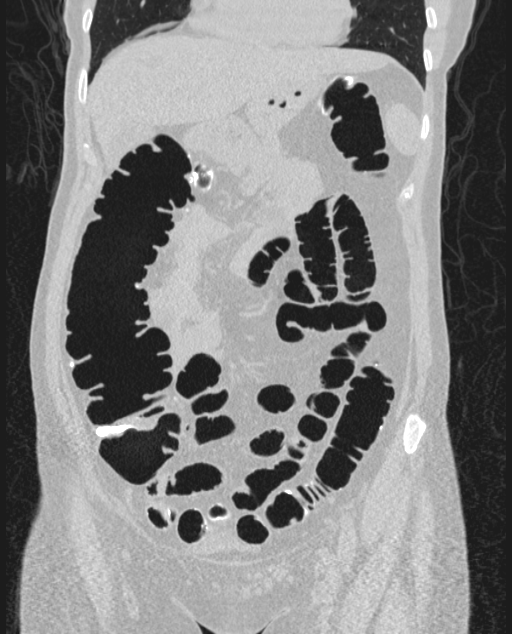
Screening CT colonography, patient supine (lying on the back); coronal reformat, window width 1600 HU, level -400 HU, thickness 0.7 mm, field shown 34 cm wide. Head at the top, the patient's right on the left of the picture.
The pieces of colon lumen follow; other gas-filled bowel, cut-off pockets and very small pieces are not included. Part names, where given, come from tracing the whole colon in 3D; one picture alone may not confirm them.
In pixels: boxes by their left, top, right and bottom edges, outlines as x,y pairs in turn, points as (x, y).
5 separate pieces of colon lumen.
Ascending colon near the cecum, on the patient's right, at outline (158,136,183,150,190,170,182,177,193,199,177,206,169,198,171,209,155,207,171,215,173,224,163,232,166,243,151,245,156,254,143,265,144,277,133,282,146,292,142,303,149,313,133,323,145,325,136,338,154,327,167,337,169,346,155,354,170,356,162,371,171,380,141,395,152,399,144,408,94,423,88,407,104,398,90,393,105,384,79,387,73,371,92,354,74,358,66,348,74,264,88,225,102,218,94,207,105,197,104,183,114,171,131,174,121,160,141,145,160,153): 4.6 cm wide, gas-filled; some tagged residue lies along the wall. Cecum, on the patient's right, at outline (170,413,179,419,178,431,167,429,166,433,177,440,177,448,165,444,160,446,164,455,172,455,143,483,132,483,123,477,100,454,102,440,120,438,127,430,152,432,159,419): 3.1 cm wide, gas only. Sigmoid colon, near the midline, at (l=267, t=493, r=302, b=526): 1.6 cm wide, gas, with bright residue at its wall. Sigmoid colon near the descending colon, on the patient's left, at outline (364,367,372,367,389,379,382,383,392,388,393,397,385,400,388,409,367,449,353,445,361,456,346,455,355,466,346,483,334,489,324,483,316,469,329,447,335,448,331,442,338,437,337,425,345,406,350,404,347,394,354,389,350,383,355,377,368,376): 2.6 cm wide, filled with gas. Descending colon running into the left colic (splenic) flexure, on the patient's left, at outline (339,80,345,90,351,90,357,84,365,85,367,90,361,96,374,98,384,146,372,154,387,156,384,168,355,169,354,162,358,156,345,157,334,142,331,133,334,124,342,120,342,115,331,118,334,105,325,106,325,95): 2.9 cm wide, filled with gas.